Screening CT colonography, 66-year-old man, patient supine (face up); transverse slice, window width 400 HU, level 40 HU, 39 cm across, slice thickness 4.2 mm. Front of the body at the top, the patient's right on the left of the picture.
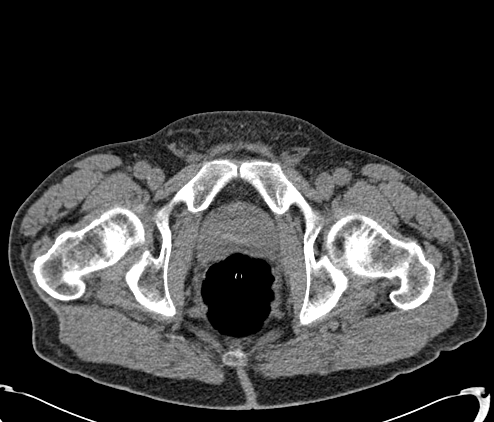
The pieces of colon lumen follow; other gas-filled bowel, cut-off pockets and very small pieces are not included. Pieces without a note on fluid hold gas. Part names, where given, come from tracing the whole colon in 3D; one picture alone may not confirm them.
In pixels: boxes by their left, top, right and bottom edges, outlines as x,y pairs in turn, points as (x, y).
Height: about 17 cm below the iliac crests. One piece of colon lumen.
Rectum, near the midline, at (l=204, t=256, r=270, b=331): 4.6 cm wide.